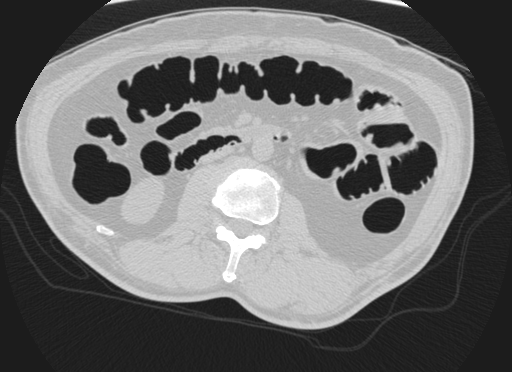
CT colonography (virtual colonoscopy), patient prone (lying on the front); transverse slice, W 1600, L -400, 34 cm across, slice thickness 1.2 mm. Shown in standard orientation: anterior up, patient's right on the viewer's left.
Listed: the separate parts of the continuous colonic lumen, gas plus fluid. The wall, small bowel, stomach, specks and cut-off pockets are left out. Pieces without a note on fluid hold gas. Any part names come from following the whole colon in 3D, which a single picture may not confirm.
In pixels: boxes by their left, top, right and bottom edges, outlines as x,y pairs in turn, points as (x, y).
Height: about 7 cm above the iliac crests. The open lumen of the colon shows in 3 places.
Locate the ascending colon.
On the patient's right, (l=73, t=145, r=129, b=202), 2.8 cm wide.
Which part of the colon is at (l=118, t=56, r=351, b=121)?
Transverse colon, 2.7 cm wide.
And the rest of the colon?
Descending colon, on the patient's left, (l=363, t=198, r=403, b=232), 2.1 cm wide.
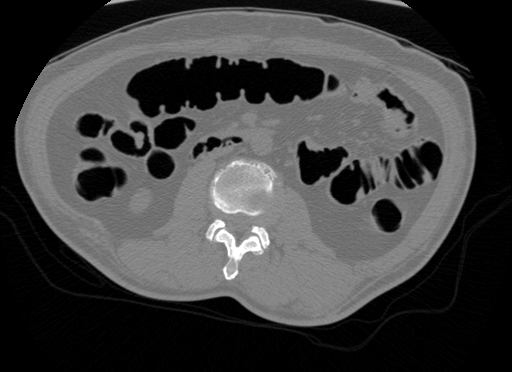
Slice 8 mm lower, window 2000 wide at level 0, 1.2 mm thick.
4 separate pieces of colon lumen.
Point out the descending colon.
On the patient's left, (l=373, t=200, r=400, b=231), 1.4 cm wide.
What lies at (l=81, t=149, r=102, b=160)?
Ascending colon, 0.7 cm wide.
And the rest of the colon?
Ascending colon, on the patient's right, (l=78, t=168, r=124, b=199), 1.9 cm wide.
Transverse colon, across the midline, outline (212,56,216,57,217,69,222,58,230,66,237,66,242,59,260,63,266,69,268,60,283,59,318,69,323,74,321,90,304,99,294,94,290,101,281,103,266,91,260,102,250,102,241,87,238,96,230,99,222,99,216,91,215,103,205,109,196,104,191,107,186,99,176,112,167,112,161,103,153,116,144,113,139,100,127,90,137,73,155,65,184,59,188,70,194,59), 2.9 cm wide.
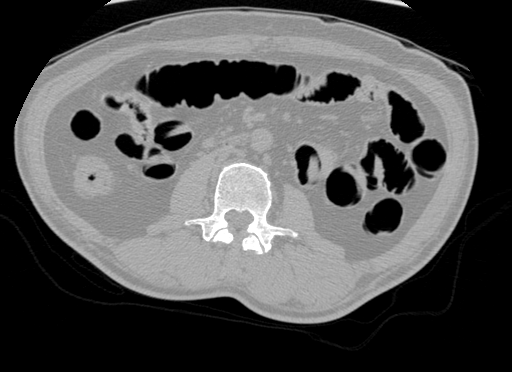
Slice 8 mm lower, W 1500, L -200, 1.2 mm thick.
2 separate pieces of colon lumen.
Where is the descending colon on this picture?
On the patient's left, (l=365, t=199, r=401, b=232), 1.9 cm wide.
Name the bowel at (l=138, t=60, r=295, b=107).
Transverse colon, 2.6 cm wide.